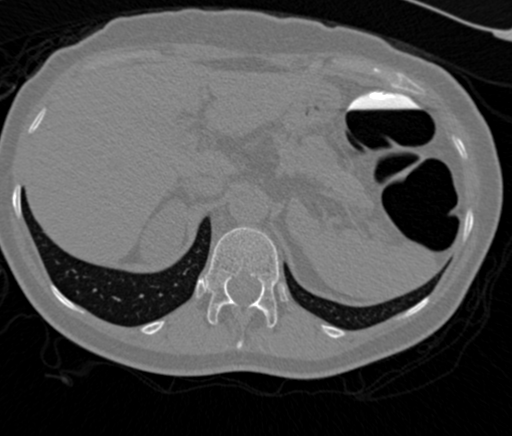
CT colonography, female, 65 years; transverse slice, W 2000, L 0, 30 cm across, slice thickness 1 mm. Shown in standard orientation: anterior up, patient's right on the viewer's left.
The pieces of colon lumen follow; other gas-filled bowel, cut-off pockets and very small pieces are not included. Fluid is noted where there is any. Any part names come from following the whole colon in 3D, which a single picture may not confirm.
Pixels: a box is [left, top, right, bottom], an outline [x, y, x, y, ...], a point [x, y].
The fluid lies against the front wall of the bowel, so the patient is prone (face down).
Height: about 14 cm above the top of the iliac crests. The open lumen of the colon shows in 3 places.
1. Transverse colon near the left colic (splenic) flexure, on the patient's left: [347, 91, 433, 148]; 2.7 cm wide; 30% of it is fluid, tagged (830 HU), up to 12 mm deep, fluid at [348, 91, 422, 111].
2. Left colic (splenic) flexure, on the patient's left: outline [410, 155, 416, 157, 416, 159, 401, 169, 386, 175, 381, 180, 377, 179, 376, 170, 378, 164, 381, 161, 391, 157]; 0.9 cm wide.
3. Left colic (splenic) flexure, on the patient's left: [382, 159, 458, 250]; 3.4 cm wide.